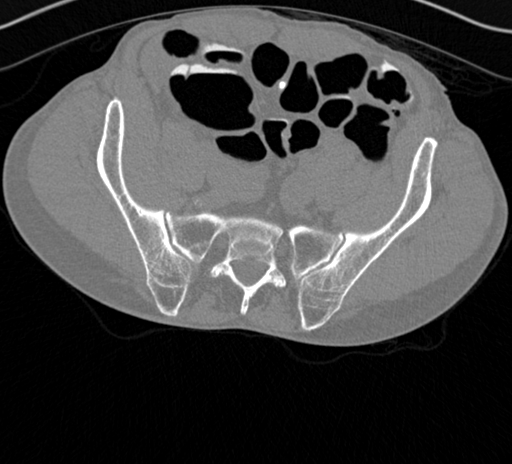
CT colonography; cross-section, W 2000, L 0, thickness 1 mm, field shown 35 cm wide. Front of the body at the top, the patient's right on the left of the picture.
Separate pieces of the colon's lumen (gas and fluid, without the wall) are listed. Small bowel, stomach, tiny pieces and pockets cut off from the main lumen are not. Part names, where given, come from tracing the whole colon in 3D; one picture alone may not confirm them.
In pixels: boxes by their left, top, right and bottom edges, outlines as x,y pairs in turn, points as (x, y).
Position: prone, as the fluid layers on the anterior side.
Level: about 6 cm below the top of the iliac crests. Colon lumen: 2 pieces.
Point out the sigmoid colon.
On the patient's left, (l=368, t=63, r=408, b=103), 2.3 cm wide, fluid fills about 20%, tagged (670 HU), fluid at (l=375, t=63, r=403, b=76).
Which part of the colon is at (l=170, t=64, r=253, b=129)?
Cecum, 4.0 cm wide, about 10% fluid, tagged bright, near 770 HU, up to 10 mm deep, fluid at (l=171, t=64, r=236, b=77).